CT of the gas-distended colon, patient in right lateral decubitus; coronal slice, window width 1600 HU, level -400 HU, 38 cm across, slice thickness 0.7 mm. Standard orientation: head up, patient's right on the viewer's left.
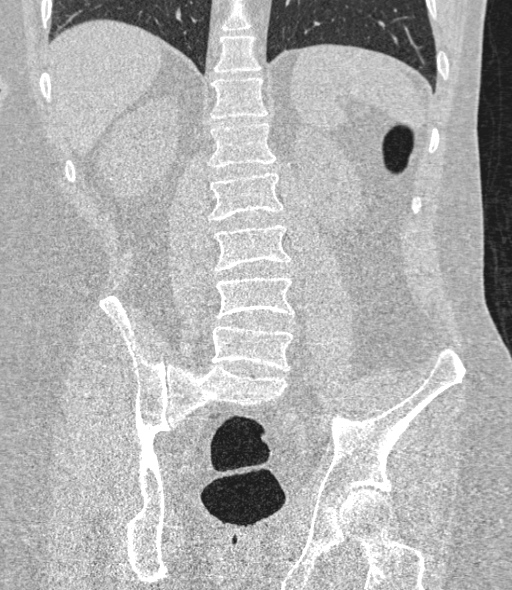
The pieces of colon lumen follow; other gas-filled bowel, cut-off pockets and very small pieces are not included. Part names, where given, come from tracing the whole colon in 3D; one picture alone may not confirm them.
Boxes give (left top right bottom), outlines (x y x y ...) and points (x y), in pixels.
3 separate pieces of colon lumen.
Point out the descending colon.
On the patient's left, (383 125 413 173), 2.2 cm wide, gas-filled, no fluid.
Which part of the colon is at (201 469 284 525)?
Rectum, 3.7 cm wide, gas-filled, no fluid.
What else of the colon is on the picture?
Rectum, near the midline, (211 416 269 470), 3.5 cm wide, no fluid.